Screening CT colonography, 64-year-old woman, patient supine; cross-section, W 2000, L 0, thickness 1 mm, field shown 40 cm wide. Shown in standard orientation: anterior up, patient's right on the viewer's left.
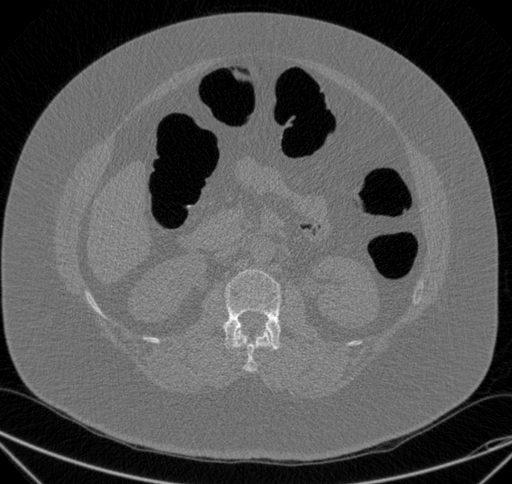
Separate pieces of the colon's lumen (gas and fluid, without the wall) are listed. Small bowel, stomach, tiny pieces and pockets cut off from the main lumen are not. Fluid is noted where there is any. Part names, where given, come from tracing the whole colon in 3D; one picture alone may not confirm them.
In pixels: boxes by their left, top, right and bottom edges, outlines as x,y pairs in turn, points as (x, y).
Height: about 10 cm above the top of the iliac crests. The open lumen of the colon shows in 5 places.
1. Loop of colon, on the patient's right: (l=150, t=114, r=218, b=227); 4.4 cm wide.
2. Loop of colon, near the midline: (l=200, t=69, r=253, b=125); 3.1 cm wide.
3. Loop of colon, on the patient's left: (l=275, t=68, r=334, b=157); 3.2 cm wide.
4. Loop of colon, on the patient's left: (l=359, t=168, r=410, b=216); 3.2 cm wide.
5. Loop of colon, on the patient's left: (l=368, t=233, r=417, b=278); 3.1 cm wide.